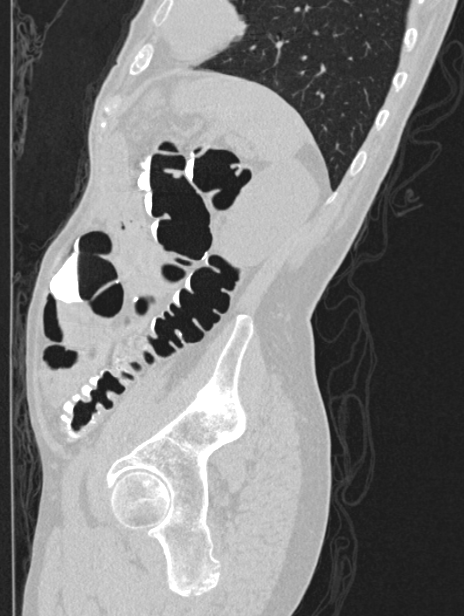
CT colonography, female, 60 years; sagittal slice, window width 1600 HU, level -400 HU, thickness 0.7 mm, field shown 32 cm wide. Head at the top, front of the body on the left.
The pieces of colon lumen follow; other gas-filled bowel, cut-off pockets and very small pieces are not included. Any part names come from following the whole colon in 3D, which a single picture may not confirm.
Pixels: a box is [left, top, right, bottom], an outline [x, y, x, y, ...], a point [x, y].
Patient prone (face down): fluid settles along the anterior wall.
The plane lies 8 cm left of the midline. 8 separate pieces of colon lumen.
1. Transverse colon: outline [90, 232, 107, 235, 110, 250, 92, 254, 109, 262, 116, 277, 104, 282, 89, 299, 58, 299, 51, 291, 50, 282, 74, 252, 75, 242]; 2.8 cm wide; about 40% fluid, tagged bright, near 1410 HU, up to 24 mm deep, fluid at [50, 240, 84, 301].
2. Sigmoid colon near the descending colon: outline [106, 371, 124, 389, 121, 392, 107, 389, 104, 394, 107, 400, 111, 402, 111, 407, 106, 408, 101, 402, 97, 401, 94, 405, 95, 410, 90, 413, 86, 423, 79, 425, 78, 429, 68, 429, 66, 422, 62, 418, 65, 414, 64, 405, 67, 402, 72, 402, 75, 397, 79, 397, 78, 400, 82, 403, 90, 403, 92, 396, 83, 394, 82, 389, 84, 386, 89, 386, 96, 390, 97, 386, 92, 384, 90, 379, 95, 376, 102, 378]; 1.6 cm wide; fluid fills about 30%, contrast-tagged, about 750 HU, fluid at [90, 376, 100, 387], [82, 386, 92, 395] and [62, 397, 79, 429].
3. Transverse colon: [90, 283, 122, 316]; 1.6 cm wide; gas only.
4. Transverse colon: [136, 299, 146, 313]; 0.8 cm wide; no fluid.
5. Stretch from the descending colon to the transverse colon: outline [208, 150, 231, 152, 238, 159, 229, 164, 230, 169, 236, 169, 234, 175, 238, 177, 248, 170, 250, 177, 231, 204, 218, 209, 213, 198, 220, 188, 203, 191, 184, 169, 163, 167, 162, 171, 174, 179, 183, 176, 208, 212, 210, 245, 199, 259, 194, 259, 166, 250, 154, 238, 154, 221, 171, 217, 165, 211, 160, 216, 147, 212, 146, 191, 140, 188, 138, 179, 145, 171, 143, 164, 148, 157, 182, 156, 186, 164, 191, 156, 199, 158]; 3.0 cm wide; about 10% fluid, tagged bright, near 1520 HU, up to 10 mm deep, fluid at [184, 156, 195, 178], [138, 157, 152, 212] and [151, 221, 159, 239].
6. Descending colon near the sigmoid colon: outline [212, 255, 219, 256, 237, 272, 231, 289, 219, 289, 228, 295, 226, 311, 222, 313, 214, 307, 211, 309, 219, 319, 209, 329, 192, 316, 191, 321, 201, 331, 202, 337, 197, 341, 186, 341, 181, 330, 174, 328, 173, 333, 181, 347, 168, 340, 174, 350, 167, 355, 158, 354, 149, 339, 156, 340, 158, 337, 156, 320, 165, 320, 165, 312, 175, 315, 170, 306, 172, 303, 177, 308, 181, 307, 182, 289, 194, 293, 191, 278, 198, 269, 205, 267, 218, 274, 221, 272, 210, 264]; 2.0 cm wide; gas-filled; some tagged residue lies along the wall.
7. Splenic flexure: [159, 142, 177, 151]; 0.5 cm wide; no fluid.
8. Transverse colon: [163, 265, 184, 280]; 1.0 cm wide; gas only.